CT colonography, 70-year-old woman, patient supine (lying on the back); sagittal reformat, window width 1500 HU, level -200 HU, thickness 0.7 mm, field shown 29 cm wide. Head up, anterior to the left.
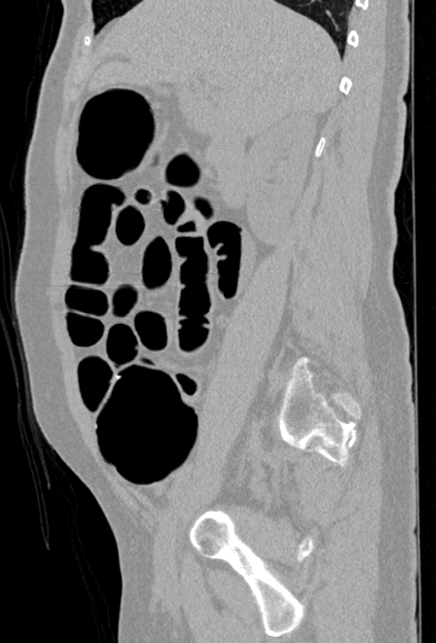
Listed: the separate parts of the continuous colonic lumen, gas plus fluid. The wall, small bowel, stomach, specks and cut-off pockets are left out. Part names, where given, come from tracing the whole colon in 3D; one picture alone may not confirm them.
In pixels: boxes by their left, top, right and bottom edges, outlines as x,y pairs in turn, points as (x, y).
The plane lies 5 cm right of the midline. The open lumen of the colon shows in 3 places.
Hepatic flexure at (l=77, t=89, r=153, b=178): 4.8 cm wide, gas only. Cecum at (l=97, t=365, r=197, b=482): 6.1 cm wide, gas only. Ascending colon near the hepatic flexure at (l=166, t=155, r=198, b=185): 1.9 cm wide, no fluid.